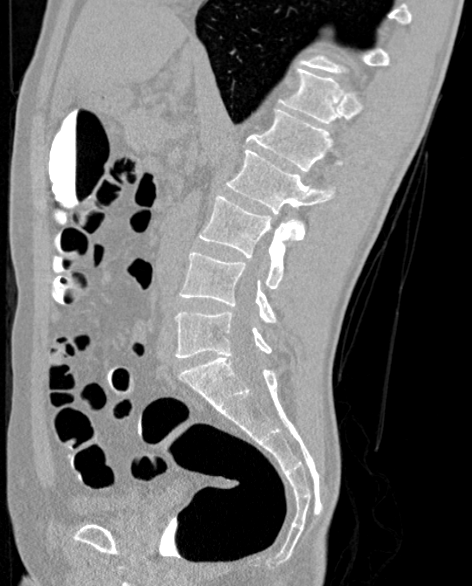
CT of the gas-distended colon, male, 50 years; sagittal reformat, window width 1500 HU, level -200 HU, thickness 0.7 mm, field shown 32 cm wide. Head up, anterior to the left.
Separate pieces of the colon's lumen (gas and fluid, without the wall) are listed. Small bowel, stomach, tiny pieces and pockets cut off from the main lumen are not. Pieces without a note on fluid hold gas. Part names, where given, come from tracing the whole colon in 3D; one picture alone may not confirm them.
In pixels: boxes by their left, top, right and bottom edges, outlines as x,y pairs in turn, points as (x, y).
The fluid lies against the anterior wall of the bowel, so the patient is prone.
The plane lies in the midline. Colon lumen: 6 pieces.
1. Transverse colon: (l=48, t=110, r=108, b=203); 3.8 cm wide; fluid fills about 50%, contrast-tagged, about 920 HU, up to 22 mm deep, fluid at (l=48, t=110, r=79, b=203).
2. Sigmoid colon: (l=55, t=408, r=92, b=447); 1.8 cm wide.
3. Sigmoid colon: outline (94,444,102,451,104,465,108,467,112,473,113,481,107,486,92,487,84,481,79,480,78,474,81,471,72,467,70,463,69,454,76,455,79,451,87,449); 1.9 cm wide; 5% of it is fluid, tagged (350 HU), up to 5 mm deep, fluid at (l=69, t=454, r=75, b=466).
4. Sigmoid colon: outline (143,457,147,457,155,470,157,468,158,457,165,463,166,467,163,472,151,476,147,480,142,479,139,476,136,477,132,473,132,463,134,462,138,464); 1.2 cm wide.
5. Rectosigmoid region: (l=142, t=398, r=188, b=442); 2.3 cm wide; gas-filled; some tagged residue lies along the wall.
6. Rectum near the sigmoid colon: (l=158, t=425, r=285, b=560); 4.9 cm wide; fluid fills about 5%, tagged bright, near 990 HU, up to 14 mm deep, fluid at (l=158, t=517, r=177, b=553).